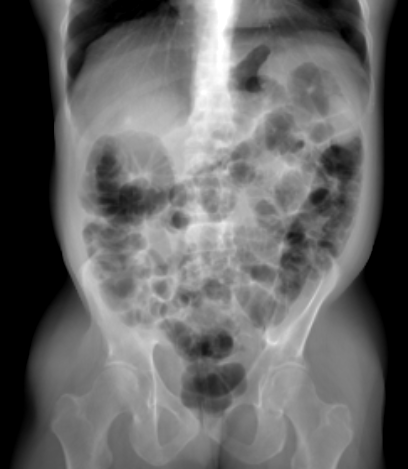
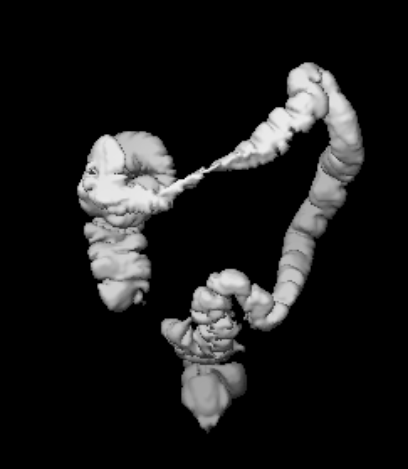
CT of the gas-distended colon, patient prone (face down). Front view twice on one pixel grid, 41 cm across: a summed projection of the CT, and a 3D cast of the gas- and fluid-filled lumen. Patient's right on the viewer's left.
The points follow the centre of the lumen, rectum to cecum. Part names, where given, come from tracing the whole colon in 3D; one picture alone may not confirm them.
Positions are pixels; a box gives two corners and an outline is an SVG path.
Rectum: (x=205, y=423), (x=195, y=391), (x=224, y=373), (x=234, y=381).
Upper rectum or lowest sigmoid colon: (x=234, y=381), (x=209, y=380), (x=204, y=350).
Sigmoid colon: (x=204, y=350), (x=224, y=348), (x=222, y=336), (x=204, y=355), (x=180, y=337), (x=184, y=341), (x=218, y=342), (x=210, y=314), (x=223, y=289), (x=246, y=296), (x=271, y=318), (x=280, y=303).
Junction of the sigmoid and descending colon: (x=280, y=303), (x=295, y=277), (x=298, y=255), (x=301, y=239).
Descending colon: (x=301, y=239), (x=318, y=205), (x=329, y=178), (x=337, y=165), (x=350, y=154), (x=345, y=124), (x=327, y=92).
Splenic flexure: (x=327, y=92), (x=302, y=79), (x=309, y=103).
Transverse colon: (x=309, y=103), (x=281, y=128), (x=251, y=155), (x=217, y=168), (x=187, y=182), (x=159, y=199), (x=120, y=199), (x=103, y=167), (x=98, y=186), (x=118, y=213), (x=149, y=196), (x=162, y=175).
Right colic (hepatic) flexure: (x=162, y=175), (x=137, y=151), (x=115, y=170).
Ascending colon: (x=115, y=170), (x=120, y=206), (x=116, y=233).
Upper cecum or lowest ascending colon: (x=116, y=233), (x=114, y=253).
Cecum: (x=114, y=253), (x=121, y=274), (x=122, y=281).
Centerline length 168 cm. Lumen volume: 1,090 mL gas, 30 mL fluid. Widest in the cecum, 3.1 cm. The splenic flexure is 17 cm and the hepatic flexure 9 cm above the top of the iliac crests.